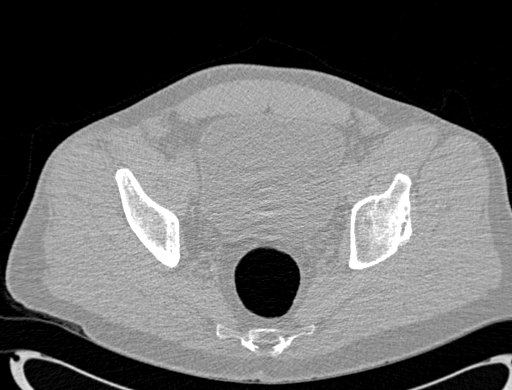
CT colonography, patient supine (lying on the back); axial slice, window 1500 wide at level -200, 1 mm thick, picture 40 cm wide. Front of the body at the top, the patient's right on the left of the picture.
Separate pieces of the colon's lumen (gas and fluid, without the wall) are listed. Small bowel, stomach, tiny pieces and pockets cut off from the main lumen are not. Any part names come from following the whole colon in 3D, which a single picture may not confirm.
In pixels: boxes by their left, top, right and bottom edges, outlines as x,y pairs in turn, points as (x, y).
Level: about 13 cm below the iliac crests. Colon lumen: one piece.
Rectosigmoid region, near the midline, at (l=235, t=248, r=299, b=316): 4.8 cm wide, no fluid.